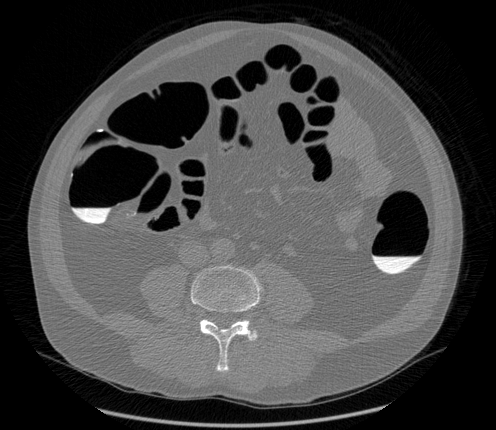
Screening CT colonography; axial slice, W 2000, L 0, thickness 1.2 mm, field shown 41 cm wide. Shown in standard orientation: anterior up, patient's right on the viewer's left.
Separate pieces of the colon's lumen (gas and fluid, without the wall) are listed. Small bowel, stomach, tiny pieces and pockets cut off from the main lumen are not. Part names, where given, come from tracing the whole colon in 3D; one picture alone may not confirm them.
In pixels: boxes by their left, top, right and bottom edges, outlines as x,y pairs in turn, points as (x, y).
Patient supine (lying on the back): fluid settles along the back wall.
The slice lies about 2 cm above the iliac crests. The open lumen of the colon shows in 5 places.
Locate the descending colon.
On the patient's left, (l=372, t=191, r=428, b=273), 3.8 cm wide, about 20% fluid, tagged bright, near 900 HU, up to 16 mm deep, fluid at (l=373, t=254, r=419, b=273).
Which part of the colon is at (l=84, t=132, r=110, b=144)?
Cecum, 0.8 cm wide, gas-filled, no fluid.
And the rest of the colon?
Cecum, on the patient's right, outline (116,145,152,156,157,168,137,195,111,205,102,222,85,221,71,205,69,192,73,171,97,150), 4.6 cm wide, 10% of it is fluid, contrast-tagged, about 930 HU, up to 15 mm deep, fluid at (l=72, t=206, r=110, b=223).
Sigmoid colon, on the patient's right, (l=108, t=82, r=208, b=147), 4.2 cm wide, filled with gas.
Cecum, on the patient's right, outline (162,174,167,174,170,181,167,192,164,197,156,207,148,211,139,211,138,208,143,195,152,186,156,179), 1.5 cm wide, gas only.